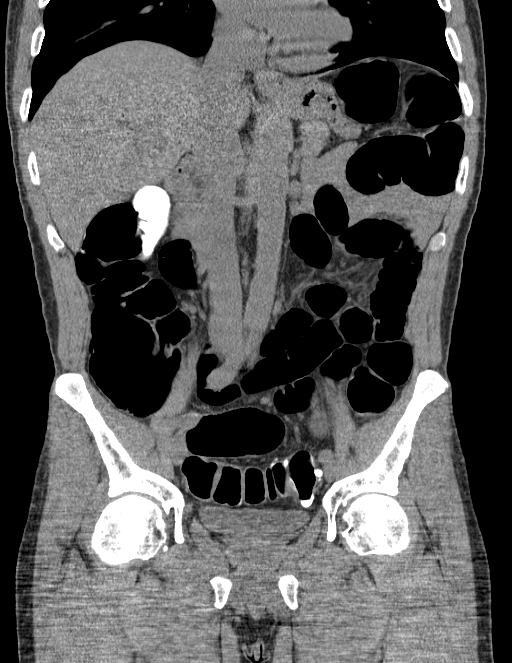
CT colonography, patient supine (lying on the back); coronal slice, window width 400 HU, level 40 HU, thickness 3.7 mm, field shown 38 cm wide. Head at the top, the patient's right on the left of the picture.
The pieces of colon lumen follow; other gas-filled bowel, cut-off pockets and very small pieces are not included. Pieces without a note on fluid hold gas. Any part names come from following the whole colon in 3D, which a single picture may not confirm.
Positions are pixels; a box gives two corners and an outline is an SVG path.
Colon lumen: 15 pieces.
1. Ascending colon, on the patient's right: outline M79 257L96 264L101 271L116 263H137L142 269L136 278L146 277V279L131 288H125L117 293L114 298L100 300L97 296L100 292L96 291V287L99 283L104 282L108 276L104 274L93 282L86 281L78 271L77 259Z; 2.0 cm wide.
2. Ascending colon, on the patient's right: x1=86 y1=205 x2=137 y2=259; 3.0 cm wide.
3. Cecum, on the patient's right: outline M105 307L117 308L147 325L152 333L149 354L154 363L162 357L167 365L177 354L162 397L149 412L142 410L137 414L134 403L117 405L91 373V358L97 353L92 316Z; 4.3 cm wide.
4. Ascending colon, on the patient's right: outline M153 281H158L167 288L166 290L170 293L173 299V304L169 309L160 314L148 317L144 311L136 312L132 307H129L128 301L131 298L128 297L138 291H144Z; 2.1 cm wide.
5. Ascending colon, on the patient's right: outline M150 187L164 190L169 203V213L168 221L162 232L153 242L150 251L144 256L143 236L145 232L141 226L143 220L135 208L133 200L140 189Z; 2.4 cm wide; filled with fluid, contrast-tagged, about 920 HU.
6. Sigmoid colon, on the patient's right: outline M190 458H197L205 465H215L210 477L206 496H200L196 494L190 487L188 476L183 470L184 463Z; 1.7 cm wide.
7. Sigmoid colon, near the midline: x1=188 y1=410 x2=283 y2=454; 3.2 cm wide.
8. Sigmoid colon, near the midline: x1=215 y1=467 x2=238 y2=504; 1.6 cm wide.
9. Sigmoid colon, near the midline: x1=246 y1=470 x2=263 y2=501; 1.2 cm wide.
10. Sigmoid colon, near the midline: x1=274 y1=464 x2=282 y2=491; 0.5 cm wide.
11. Sigmoid colon, on the patient's left: outline M298 453L304 454L302 455V459L309 467L314 476L310 487L309 495L306 497L301 496L292 471L291 463Z; 1.4 cm wide; gas-filled; some tagged residue lies along the wall.
12. Transverse colon, on the patient's left: x1=336 y1=61 x2=397 y2=121; 3.5 cm wide.
13. Descending colon, on the patient's left: x1=347 y1=125 x2=463 y2=193; 2.8 cm wide.
14. Sigmoid-descending junction, on the patient's left: x1=348 y1=378 x2=393 y2=410; 2.2 cm wide.
15. Left colic (splenic) flexure, on the patient's left: x1=409 y1=79 x2=460 y2=124; 2.5 cm wide; gas, with bright residue at its wall.